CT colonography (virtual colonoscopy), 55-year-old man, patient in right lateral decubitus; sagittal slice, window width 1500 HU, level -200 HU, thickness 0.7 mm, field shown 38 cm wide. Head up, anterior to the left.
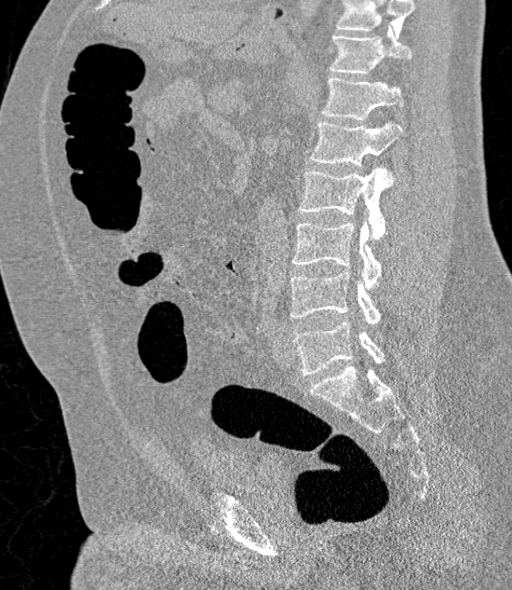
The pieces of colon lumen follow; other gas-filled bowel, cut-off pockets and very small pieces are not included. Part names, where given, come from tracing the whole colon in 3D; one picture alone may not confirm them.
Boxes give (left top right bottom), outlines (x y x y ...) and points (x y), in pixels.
The plane lies 1 cm left of the midline. 4 separate pieces of colon lumen.
Transverse colon at (61 43 144 231): 4.3 cm wide, gas-filled, no fluid. Sigmoid colon at (138 301 186 382): 3.6 cm wide, gas-filled, no fluid. Rectum near the sigmoid colon at outline (229 385 265 390 293 402 326 423 330 433 308 451 263 441 259 429 251 437 232 435 215 423 211 413 214 395): 3.6 cm wide, filled with gas. Rectum at (294 435 388 523): 4.2 cm wide, gas-filled, no fluid.